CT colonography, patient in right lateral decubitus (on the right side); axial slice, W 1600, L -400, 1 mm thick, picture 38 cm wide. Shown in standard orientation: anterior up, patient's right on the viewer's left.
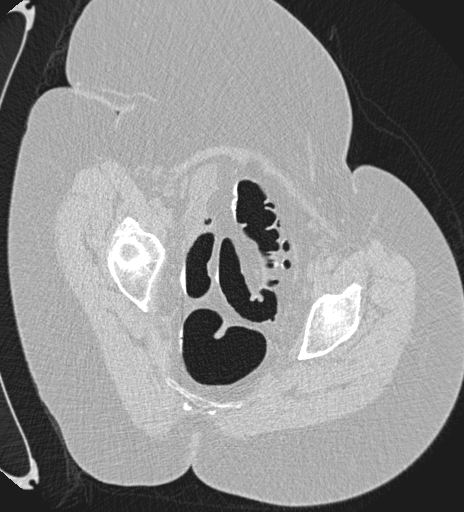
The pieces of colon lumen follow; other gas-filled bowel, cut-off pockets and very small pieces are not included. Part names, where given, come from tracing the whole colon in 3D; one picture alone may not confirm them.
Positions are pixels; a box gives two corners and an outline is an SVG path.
Height: about 11 cm below the top of the iliac crests. 4 separate pieces of colon lumen.
1. Sigmoid colon, on the patient's right: outline M207 233L213 236L211 252L205 263L206 274L210 281L206 291L194 297L189 295L186 289L184 292L180 281L181 272L183 266L185 268L187 265L188 253L195 241L201 235Z; 2.3 cm wide; about 10% fluid, tagged (640 HU), up to 6 mm deep, fluid at x1=180 y1=266 x2=186 y2=290.
2. Rectum near the sigmoid colon, near the midline: x1=183 y1=309 x2=265 y2=384; 3.7 cm wide; gas, with bright residue at its wall.
3. Sigmoid colon, near the midline: outline M226 238L230 241L238 260L239 272L250 294L248 299L251 302L256 300L261 303L264 300L261 292L263 289L274 294L276 304L272 320L269 317L261 321L248 319L227 300L219 278L221 246Z; 2.0 cm wide; gas-filled; some tagged residue lies along the wall.
4. Sigmoid colon, near the midline: outline M241 181L256 184L265 197L262 203L273 205V207L268 205L263 207L275 216L271 224L264 229L266 231L274 229L278 235L274 240L278 246L277 249L263 252L269 254H264L259 249L256 240L245 231L244 228L248 224L239 222L236 215L234 218L231 207L235 195L233 189L235 184L237 187Z; 2.5 cm wide; 5% of it is fluid, tagged bright, near 600 HU, fluid at x1=231 y1=184 x2=238 y2=214.